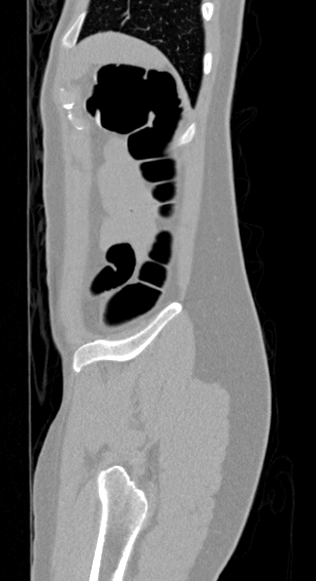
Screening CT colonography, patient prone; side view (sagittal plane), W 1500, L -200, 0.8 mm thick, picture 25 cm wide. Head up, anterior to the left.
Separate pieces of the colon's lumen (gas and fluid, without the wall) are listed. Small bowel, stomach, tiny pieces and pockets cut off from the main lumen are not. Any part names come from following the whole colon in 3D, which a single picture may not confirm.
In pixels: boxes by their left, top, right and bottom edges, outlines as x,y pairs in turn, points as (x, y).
The plane lies 10 cm left of the midline. 7 separate pieces of colon lumen.
| Part | Place | Width | Content |
| --- | --- | --- | --- |
| descending colon running into the splenic flexure | (l=87, t=65, r=181, b=159) | 4.3 cm | gas, with bright residue at its wall |
| sigmoid-descending junction | outline (137,283,160,292,153,305,141,314,110,324,106,319,109,301,127,285) | 2.5 cm | filled with gas |
| descending colon | (l=139, t=262, r=165, b=286) | 1.6 cm | gas-filled, no fluid |
| descending colon | (l=141, t=159, r=174, b=181) | 1.6 cm | gas only |
| descending colon | (l=149, t=232, r=170, b=263) | 1.4 cm | gas-filled, no fluid |
| descending colon | (l=153, t=182, r=173, b=201) | 1.4 cm | filled with gas |
| descending colon | (l=161, t=204, r=170, b=215) | 0.6 cm | filled with gas |